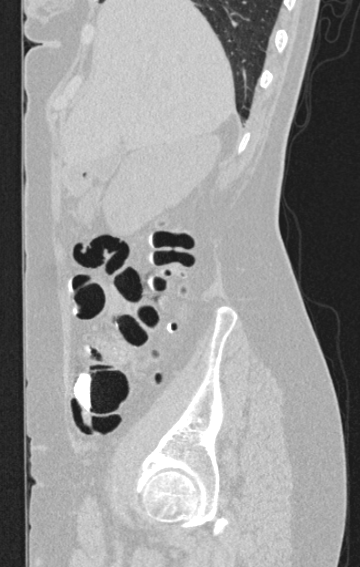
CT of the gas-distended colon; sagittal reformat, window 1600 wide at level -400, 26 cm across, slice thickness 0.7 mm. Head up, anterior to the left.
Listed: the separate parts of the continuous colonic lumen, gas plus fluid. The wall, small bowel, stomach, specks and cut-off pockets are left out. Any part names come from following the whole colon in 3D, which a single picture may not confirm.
In pixels: boxes by their left, top, right and bottom edges, outlines as x,y pairs in turn, points as (x, y).
The fluid lies against the front wall of the bowel, so the patient is prone (lying on the front).
The plane lies 8 cm right of the midline. Colon lumen: 8 pieces.
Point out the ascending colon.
(l=149, t=231, r=193, b=248), 1.0 cm wide, fluid fills about 10%, tagged (370 HU), up to 4 mm deep, fluid at (l=149, t=235, r=154, b=246); (l=154, t=250, r=193, b=266), 1.0 cm wide, gas-filled, no fluid; (l=155, t=278, r=165, b=289), 0.7 cm wide, no fluid.
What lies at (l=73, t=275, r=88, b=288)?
Transverse colon, 0.7 cm wide, gas-filled; some tagged residue lies along the wall.
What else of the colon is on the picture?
Transverse colon, (l=75, t=284, r=104, b=318), 1.8 cm wide, no fluid.
Cecum, (l=75, t=371, r=127, b=412), 2.8 cm wide, 25% of it is fluid, tagged bright, near 2040 HU, up to 13 mm deep, fluid at (l=75, t=373, r=92, b=409).
Cecum near the ascending colon, outline (123,316,128,316,132,318,146,334,146,339,140,345,135,345,134,343,128,341,119,328,121,323,118,322,119,319), 1.3 cm wide, gas-filled, no fluid.
Cecum-ascending junction, (l=139, t=307, r=157, b=326), 1.1 cm wide, gas only.